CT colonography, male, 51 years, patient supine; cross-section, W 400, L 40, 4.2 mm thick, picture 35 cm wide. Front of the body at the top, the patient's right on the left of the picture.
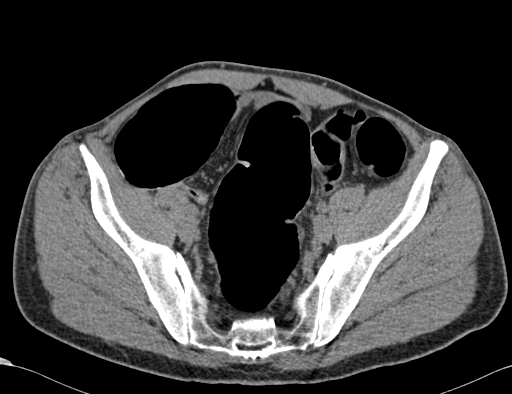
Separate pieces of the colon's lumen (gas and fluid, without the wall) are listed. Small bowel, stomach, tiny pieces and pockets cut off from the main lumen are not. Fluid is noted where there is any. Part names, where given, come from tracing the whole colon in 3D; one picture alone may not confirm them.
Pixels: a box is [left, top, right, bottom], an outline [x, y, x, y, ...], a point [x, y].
Height: about 9 cm below the top of the iliac crests. 5 separate pieces of colon lumen.
| Part | Side | Place | Width |
| --- | --- | --- | --- |
| cecum near the ascending colon | on the patient's right | [116, 86, 232, 186] | 5.5 cm |
| sigmoid colon near the rectum | near the midline | [210, 104, 309, 307] | 5.2 cm |
| sigmoid colon | on the patient's left | outline [315, 134, 317, 140, 322, 139, 334, 146, 338, 150, 337, 157, 335, 160, 332, 162, 328, 162, 323, 161, 321, 159, 316, 151, 316, 146, 313, 140] | 1.2 cm |
| sigmoid colon | on the patient's left | [329, 117, 348, 136] | 1.1 cm |
| sigmoid colon | on the patient's left | [358, 119, 403, 174] | 2.7 cm |